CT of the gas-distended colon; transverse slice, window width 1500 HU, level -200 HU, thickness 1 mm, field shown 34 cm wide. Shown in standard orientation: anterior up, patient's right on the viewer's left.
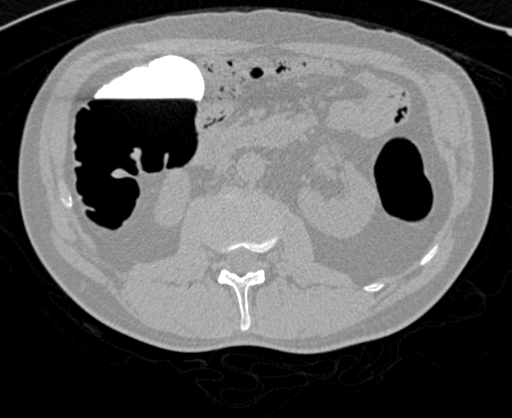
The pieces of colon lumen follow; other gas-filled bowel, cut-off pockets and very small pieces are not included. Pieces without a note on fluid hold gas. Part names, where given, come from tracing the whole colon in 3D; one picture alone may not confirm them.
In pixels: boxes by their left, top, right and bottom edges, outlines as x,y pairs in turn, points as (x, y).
Position: prone, as the fluid layers on the anterior side.
The slice lies about 7 cm above the top of the iliac crests. 2 separate pieces of colon lumen.
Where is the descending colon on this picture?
On the patient's left, (l=374, t=139, r=432, b=220), 3.3 cm wide.
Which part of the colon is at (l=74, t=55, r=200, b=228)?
Stretch from the ascending colon to the cecum, 5.5 cm wide, fluid fills about 25%, contrast-tagged, about 940 HU, up to 31 mm deep, fluid at (l=95, t=55, r=200, b=101).
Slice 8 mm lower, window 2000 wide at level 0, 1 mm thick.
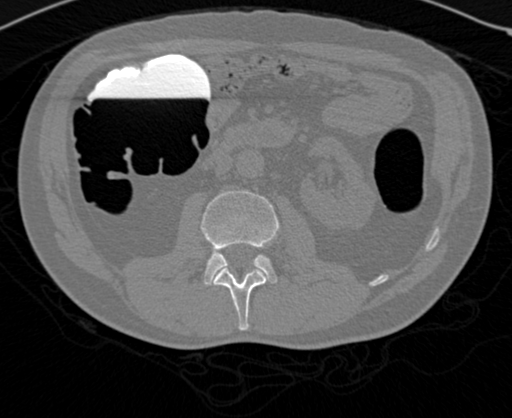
2 separate pieces of colon lumen.
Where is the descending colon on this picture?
On the patient's left, (l=375, t=129, r=422, b=211), 3.1 cm wide.
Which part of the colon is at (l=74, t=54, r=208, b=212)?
Stretch from the ascending colon to the cecum, 5.9 cm wide, 30% of it is fluid, contrast-tagged, about 920 HU, up to 32 mm deep, fluid at (l=91, t=54, r=208, b=101).
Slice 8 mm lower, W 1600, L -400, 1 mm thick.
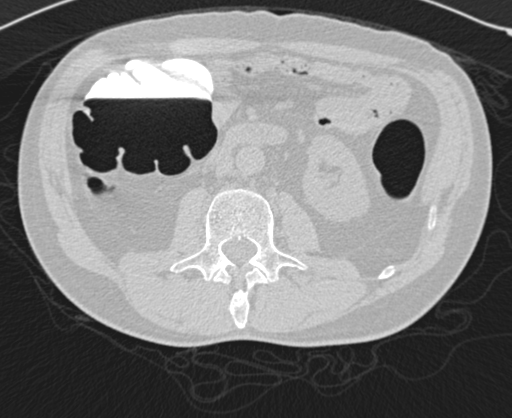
Colon lumen: 3 pieces.
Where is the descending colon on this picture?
On the patient's left, (l=373, t=120, r=423, b=197), 3.3 cm wide.
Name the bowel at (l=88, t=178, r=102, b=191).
Ascending colon, 0.7 cm wide.
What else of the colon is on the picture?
Stretch from the ascending colon to the cecum, on the patient's right, (l=73, t=60, r=216, b=174), 6.0 cm wide, fluid fills about 30%, contrast-tagged, about 900 HU, up to 27 mm deep, fluid at (l=87, t=60, r=209, b=100).